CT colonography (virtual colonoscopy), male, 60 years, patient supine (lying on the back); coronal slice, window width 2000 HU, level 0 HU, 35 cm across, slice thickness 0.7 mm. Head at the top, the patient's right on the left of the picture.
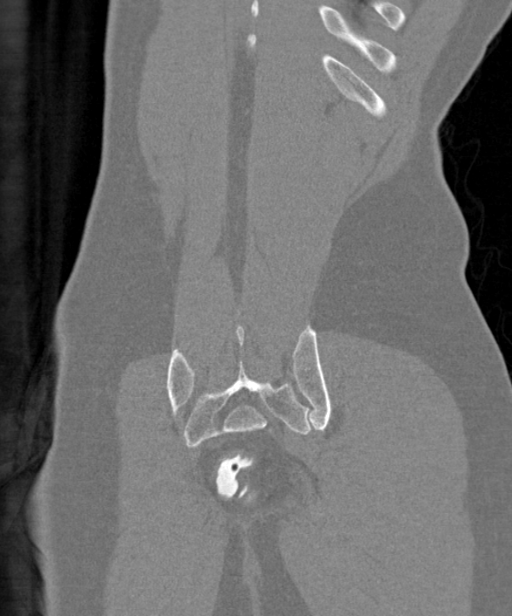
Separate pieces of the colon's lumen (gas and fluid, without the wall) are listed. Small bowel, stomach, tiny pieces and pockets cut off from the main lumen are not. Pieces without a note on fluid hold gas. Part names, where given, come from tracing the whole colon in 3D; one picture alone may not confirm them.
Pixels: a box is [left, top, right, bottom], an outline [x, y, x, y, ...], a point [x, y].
The open lumen of the colon shows in one place.
1. Rectum: outline [241, 453, 252, 454, 252, 462, 247, 466, 240, 465, 236, 470, 235, 477, 241, 487, 245, 486, 249, 493, 257, 493, 257, 496, 251, 500, 242, 497, 224, 498, 220, 496, 217, 490, 215, 481, 217, 468, 223, 460]; 1.6 cm wide; filled with fluid, contrast-tagged, about 840 HU.